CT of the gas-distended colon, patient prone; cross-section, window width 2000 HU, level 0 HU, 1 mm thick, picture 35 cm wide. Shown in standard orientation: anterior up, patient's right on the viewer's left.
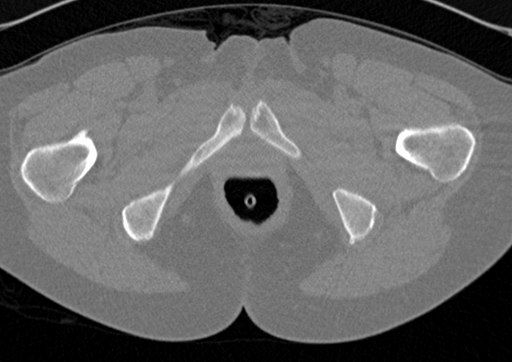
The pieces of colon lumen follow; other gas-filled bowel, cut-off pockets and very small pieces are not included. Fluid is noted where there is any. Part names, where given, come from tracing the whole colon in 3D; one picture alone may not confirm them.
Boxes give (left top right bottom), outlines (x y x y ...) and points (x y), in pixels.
The slice lies about 20 cm below the top of the iliac crests. Colon lumen: one piece.
1. Rectum, near the midline: (225 179 277 222); 2.7 cm wide.